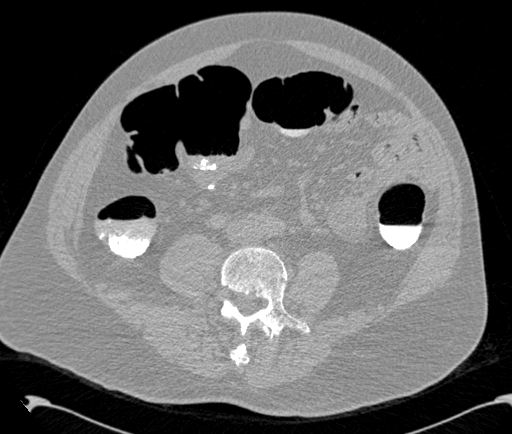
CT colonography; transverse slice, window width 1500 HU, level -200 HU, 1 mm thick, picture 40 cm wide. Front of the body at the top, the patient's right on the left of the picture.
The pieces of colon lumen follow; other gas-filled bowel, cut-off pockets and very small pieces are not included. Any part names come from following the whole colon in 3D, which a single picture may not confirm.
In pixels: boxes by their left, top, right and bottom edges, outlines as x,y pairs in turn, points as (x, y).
Position: supine, as the fluid layers on the posterior side.
Height: at the iliac crests. 4 separate pieces of colon lumen.
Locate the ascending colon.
On the patient's right, (l=98, t=196, r=154, b=257), 4.0 cm wide, 65% of it is fluid, contrast-tagged, about 730 HU, up to 34 mm deep, fluid at (l=98, t=215, r=154, b=257).
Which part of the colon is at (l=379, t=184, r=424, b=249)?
Descending colon near the sigmoid colon, 3.3 cm wide, 35% of it is fluid, tagged bright, near 1430 HU, up to 22 mm deep, fluid at (l=379, t=222, r=420, b=249).
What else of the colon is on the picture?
Cecum near the ascending colon, on the patient's right, (l=121, t=66, r=251, b=173), 5.2 cm wide, 5% of it is fluid, near 130 HU, up to 15 mm deep, fluid at (l=187, t=152, r=235, b=170).
Transverse colon, on the patient's left, (l=252, t=72, r=352, b=136), 3.9 cm wide, about 5% fluid, tagged (310 HU), up to 9 mm deep, fluid at (l=278, t=125, r=311, b=136).